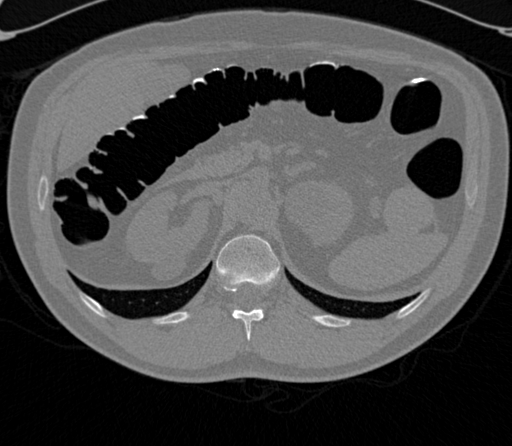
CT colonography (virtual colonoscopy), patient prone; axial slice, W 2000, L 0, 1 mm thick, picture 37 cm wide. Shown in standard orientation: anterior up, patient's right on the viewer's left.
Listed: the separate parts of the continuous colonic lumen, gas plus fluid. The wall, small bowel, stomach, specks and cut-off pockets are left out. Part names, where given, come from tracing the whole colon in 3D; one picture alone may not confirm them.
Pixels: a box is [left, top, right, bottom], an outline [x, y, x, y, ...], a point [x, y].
The slice lies about 12 cm above the iliac crests. Colon lumen: 4 pieces.
| Part | Side | Place | Width | Content |
| --- | --- | --- | --- | --- |
| ascending colon near the right colic (hepatic) flexure | on the patient's right | outline [64, 179, 73, 180, 85, 191, 87, 205, 106, 217, 108, 227, 101, 238, 93, 240, 84, 238, 79, 243, 74, 243, 64, 235, 62, 230, 64, 221, 53, 206, 55, 201, 63, 202, 68, 198, 66, 194, 58, 196, 54, 194, 55, 184] | 2.5 cm | gas-filled, no fluid |
| transverse colon running into the right colic (hepatic) flexure | across the midline | outline [324, 60, 334, 70, 348, 66, 381, 85, 372, 118, 341, 121, 333, 108, 320, 115, 295, 97, 256, 100, 248, 104, 246, 117, 225, 125, 219, 121, 217, 131, 175, 155, 151, 183, 138, 178, 144, 187, 133, 199, 116, 186, 125, 206, 115, 214, 77, 177, 81, 168, 103, 173, 89, 156, 108, 154, 97, 147, 104, 136, 120, 130, 133, 138, 128, 124, 147, 119, 150, 107, 159, 108, 180, 89, 206, 85, 207, 74, 219, 71, 225, 79, 225, 69, 239, 67, 244, 81, 248, 73, 256, 81, 257, 70, 270, 69, 287, 83, 297, 72, 303, 89, 305, 70] | 3.8 cm | a little fluid, tagged bright, near 460 HU, up to 5 mm deep, fluid at [318, 60, 335, 66] |
| transverse colon | on the patient's left | [391, 81, 440, 133] | 3.1 cm | gas-filled; some tagged residue lies along the wall |
| descending colon | on the patient's left | [407, 138, 461, 197] | 3.5 cm | no fluid |